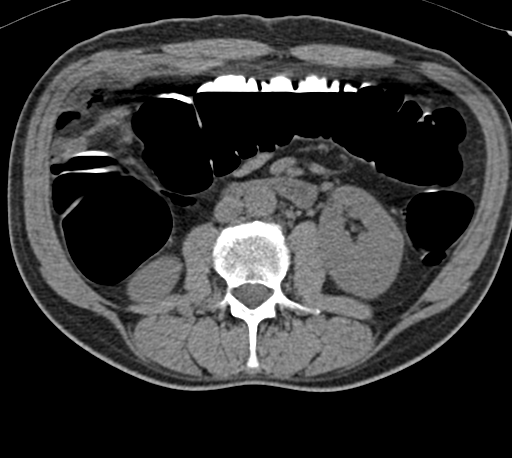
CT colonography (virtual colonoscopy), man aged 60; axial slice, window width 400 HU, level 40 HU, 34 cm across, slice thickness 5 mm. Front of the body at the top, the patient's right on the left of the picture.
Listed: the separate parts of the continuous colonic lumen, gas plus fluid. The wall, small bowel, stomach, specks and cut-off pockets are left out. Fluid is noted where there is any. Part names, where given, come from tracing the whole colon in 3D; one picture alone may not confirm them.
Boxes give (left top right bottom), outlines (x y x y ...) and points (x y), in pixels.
The fluid lies against the front wall of the bowel, so the patient is prone.
Height: about 6 cm above the iliac crests. The open lumen of the colon shows in 5 places.
Ascending colon, on the patient's right, at outline (101 170 109 171 103 172 105 175 104 178 75 195 63 207 56 206 54 190 59 177 70 174 101 174): 1.6 cm wide, gas, with bright residue at its wall. Ascending colon, on the patient's right, at (64 179 170 282): 5.5 cm wide. Ascending colon near the cecum, on the patient's right, at (70 157 110 168): 0.7 cm wide, gas-filled; some tagged residue lies along the wall. Transverse colon, across the midline, at outline (225 76 258 84 283 78 294 87 307 80 336 82 357 95 368 84 383 95 401 96 397 115 406 103 415 104 420 114 413 123 424 124 428 116 433 128 436 112 454 111 463 124 453 146 459 173 447 182 445 172 432 183 402 179 351 151 330 130 326 136 295 132 270 149 256 142 254 153 244 157 234 148 238 162 221 174 210 155 207 186 172 189 154 169 159 160 146 156 140 109 162 95 187 97 181 108 193 112 202 136 205 124 195 97 204 84): 4.6 cm wide, about 10% fluid, tagged (650 HU), up to 13 mm deep, fluid at (198 76 356 94) and (161 94 190 103). Descending colon, on the patient's left, at (410 193 470 249): 3.4 cm wide.